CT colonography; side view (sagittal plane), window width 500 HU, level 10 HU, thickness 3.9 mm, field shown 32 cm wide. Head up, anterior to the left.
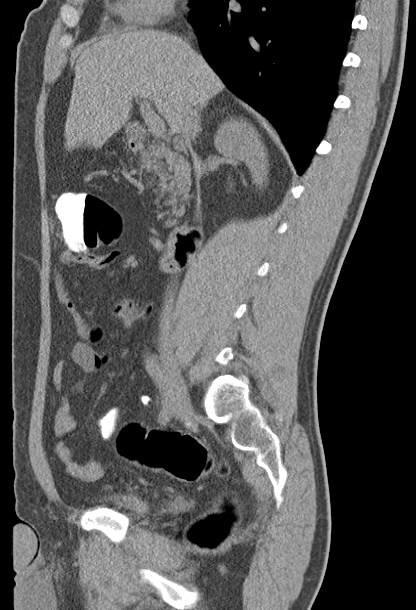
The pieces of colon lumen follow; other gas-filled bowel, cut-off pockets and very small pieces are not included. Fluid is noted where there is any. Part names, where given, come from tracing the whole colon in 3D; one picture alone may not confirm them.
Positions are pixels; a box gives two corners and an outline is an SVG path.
The fluid lies against the front wall of the bowel, so the patient is prone.
The plane lies 4 cm right of the midline. Colon lumen: 3 pieces.
| Part | Place | Width | Content |
| --- | --- | --- | --- |
| transverse colon | x1=56 y1=193 x2=119 y2=248 | 3.1 cm | fluid fills about 55%, tagged (620 HU), up to 26 mm deep, fluid at x1=56 y1=193 x2=88 y2=248 |
| upper rectum or lowest sigmoid colon | outline M131 426L143 430L142 445L151 432L161 435L176 433L181 438H191L205 452L199 473L193 479H187L163 465L150 464L138 456L121 452L118 439L121 433Z | 2.9 cm | gas |
| rectum | outline M216 518L222 520V524L224 525L223 527L225 529L222 536L219 537L212 545H208L205 542H200L192 537V531L196 527Z | 1.6 cm | gas |